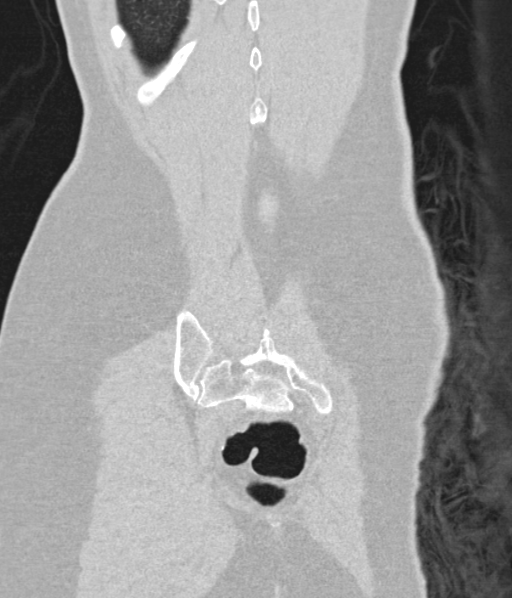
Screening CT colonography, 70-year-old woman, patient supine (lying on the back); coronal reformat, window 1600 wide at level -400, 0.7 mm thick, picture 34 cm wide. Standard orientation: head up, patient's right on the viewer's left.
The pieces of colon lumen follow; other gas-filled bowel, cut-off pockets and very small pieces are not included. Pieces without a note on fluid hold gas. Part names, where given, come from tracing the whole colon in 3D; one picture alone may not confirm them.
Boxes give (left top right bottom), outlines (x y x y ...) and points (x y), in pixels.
2 separate pieces of colon lumen.
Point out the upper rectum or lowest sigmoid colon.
Near the midline, (223 423 305 477), 2.7 cm wide.
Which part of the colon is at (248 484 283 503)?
Rectum, 1.3 cm wide.